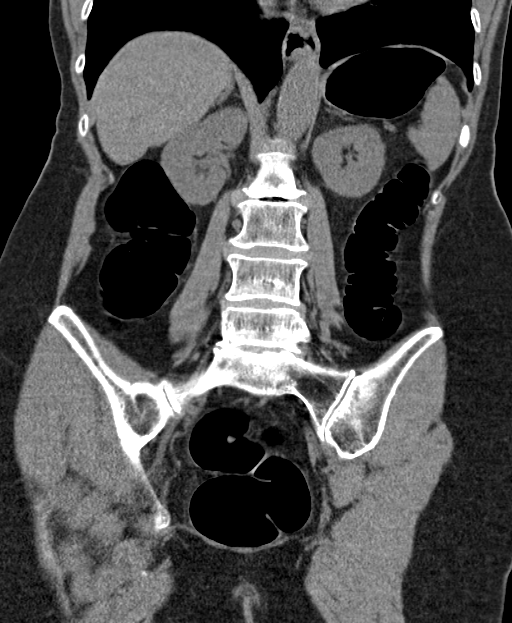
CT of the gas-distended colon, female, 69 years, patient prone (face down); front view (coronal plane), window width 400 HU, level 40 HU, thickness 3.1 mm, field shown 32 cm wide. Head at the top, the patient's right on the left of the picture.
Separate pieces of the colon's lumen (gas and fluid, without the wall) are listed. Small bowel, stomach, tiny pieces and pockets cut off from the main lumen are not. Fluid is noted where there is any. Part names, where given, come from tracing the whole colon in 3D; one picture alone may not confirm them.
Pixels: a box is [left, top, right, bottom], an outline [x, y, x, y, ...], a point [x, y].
Colon lumen: 5 pieces.
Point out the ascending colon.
On the patient's right, outline [137, 230, 188, 242, 188, 254, 181, 270, 170, 269, 175, 279, 171, 291, 154, 310, 144, 315, 134, 314, 124, 303, 110, 296, 101, 280, 105, 262, 115, 249, 124, 247, 126, 254, 131, 255, 130, 242, 150, 242, 147, 237, 135, 236], 3.5 cm wide; hepatic flexure running into the ascending colon, on the patient's right, outline [143, 161, 158, 166, 193, 216, 188, 233, 168, 231, 153, 223, 140, 224, 137, 215, 133, 216, 134, 224, 130, 228, 117, 228, 109, 219, 107, 205, 110, 198, 127, 171], 3.1 cm wide.
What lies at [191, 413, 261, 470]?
Sigmoid colon near the rectum, 2.1 cm wide.
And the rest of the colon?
Rectum near the sigmoid colon, near the midline, [191, 459, 309, 544], 4.1 cm wide.
Descending colon, on the patient's left, outline [409, 165, 426, 174, 425, 193, 420, 202, 414, 202, 416, 214, 411, 222, 401, 219, 401, 227, 388, 220, 384, 223, 395, 237, 392, 247, 382, 249, 383, 260, 394, 267, 394, 289, 387, 293, 391, 298, 387, 305, 375, 303, 370, 311, 383, 311, 380, 325, 391, 307, 398, 313, 398, 319, 388, 332, 373, 337, 357, 332, 346, 316, 350, 310, 344, 303, 346, 290, 354, 286, 349, 278, 357, 273, 348, 269, 346, 249, 352, 235, 357, 234, 356, 226, 366, 207, 393, 180, 407, 184, 399, 175], 2.3 cm wide.